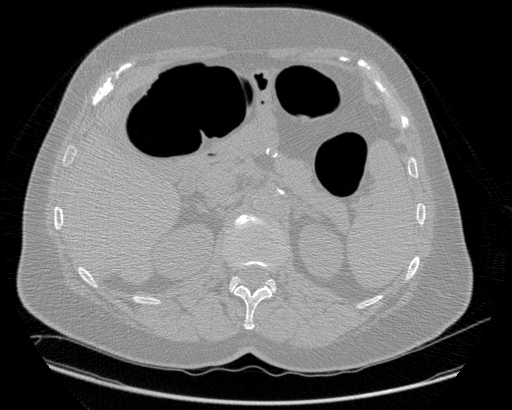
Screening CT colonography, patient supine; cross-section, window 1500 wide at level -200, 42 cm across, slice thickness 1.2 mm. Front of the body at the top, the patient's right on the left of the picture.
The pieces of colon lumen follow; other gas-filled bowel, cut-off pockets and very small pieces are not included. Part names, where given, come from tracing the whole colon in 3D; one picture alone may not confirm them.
Positions are pixels; a box gives two corners and an outline is an SVG path.
Level: about 9 cm above the top of the iliac crests. Colon lumen: 4 pieces.
| Part | Side | Place | Width | Content |
| --- | --- | --- | --- | --- |
| right colic (hepatic) flexure | on the patient's right | x1=127 y1=63 x2=245 y2=156 | 5.5 cm | gas only |
| right colic (hepatic) flexure | near the midline | x1=244 y1=82 x2=251 y2=102 | 0.5 cm | no fluid |
| transverse colon | on the patient's left | x1=276 y1=66 x2=338 y2=116 | 3.9 cm | gas-filled, no fluid |
| descending colon near the left colic (splenic) flexure | on the patient's left | x1=315 y1=133 x2=366 y2=196 | 4.0 cm | gas only |
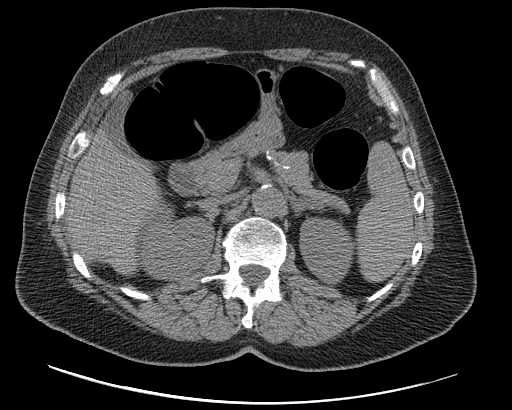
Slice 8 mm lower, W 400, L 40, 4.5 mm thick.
The open lumen of the colon shows in 3 places.
| Part | Side | Place | Width | Content |
| --- | --- | --- | --- | --- |
| right colic (hepatic) flexure | on the patient's right | x1=126 y1=63 x2=257 y2=158 | 5.2 cm | no fluid |
| transverse colon | on the patient's left | x1=281 y1=68 x2=343 y2=126 | 4.2 cm | gas-filled, no fluid |
| descending colon | on the patient's left | x1=314 y1=130 x2=366 y2=187 | 4.1 cm | gas only |
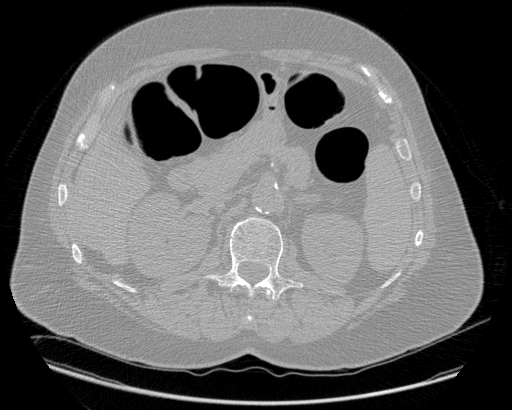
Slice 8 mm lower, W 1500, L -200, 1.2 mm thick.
4 separate pieces of colon lumen.
| Part | Side | Place | Width | Content |
| --- | --- | --- | --- | --- |
| ascending colon near the right colic (hepatic) flexure | on the patient's right | outline M150 83L162 85L166 98L195 125L200 142L194 150L159 160L145 152L134 122L132 103L138 91Z | 4.2 cm | gas only |
| transverse colon near the right colic (hepatic) flexure | on the patient's right | x1=168 y1=65 x2=258 y2=138 | 5.2 cm | filled with gas |
| transverse colon | on the patient's left | x1=285 y1=74 x2=343 y2=127 | 3.8 cm | gas-filled, no fluid |
| descending colon | on the patient's left | x1=315 y1=128 x2=367 y2=181 | 4.0 cm | no fluid |